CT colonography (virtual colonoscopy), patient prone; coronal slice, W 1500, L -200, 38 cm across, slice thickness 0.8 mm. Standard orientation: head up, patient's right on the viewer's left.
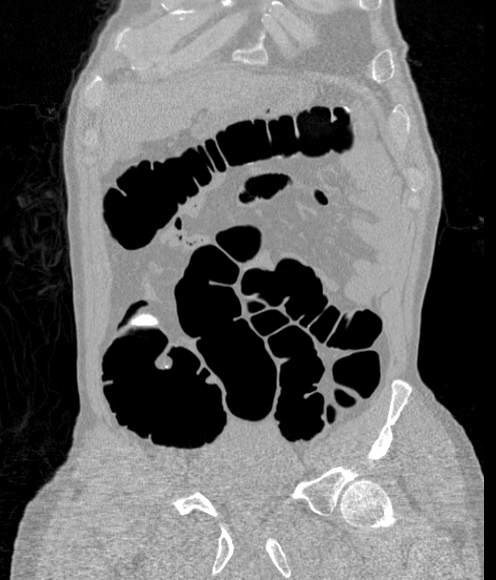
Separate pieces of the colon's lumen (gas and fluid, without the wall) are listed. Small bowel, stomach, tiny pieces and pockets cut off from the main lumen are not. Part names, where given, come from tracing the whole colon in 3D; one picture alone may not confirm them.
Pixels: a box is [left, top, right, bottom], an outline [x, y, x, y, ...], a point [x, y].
Colon lumen: 15 pieces.
| Part | Side | Place | Width | Content |
| --- | --- | --- | --- | --- |
| cecum near the ascending colon | on the patient's right | [102, 330, 225, 448] | 5.7 cm | no fluid |
| transverse colon | on the patient's right | outline [198, 146, 212, 166, 213, 170, 206, 165, 210, 180, 201, 185, 193, 176, 197, 191, 187, 194, 183, 203, 176, 203, 170, 219, 155, 230, 149, 242, 137, 248, 124, 247, 105, 220, 104, 200, 109, 189, 126, 196, 117, 180, 131, 167, 147, 161, 153, 170, 155, 162, 162, 164, 180, 158, 189, 148, 198, 153] | 3.9 cm | no fluid |
| cecum-ascending junction | on the patient's right | [132, 314, 156, 325] | 0.9 cm | fluid-filled, almost no gas, contrast-tagged, about 1550 HU |
| sigmoid colon | near the midline | outline [209, 245, 229, 258, 238, 273, 230, 284, 210, 278, 207, 283, 232, 289, 240, 306, 240, 314, 232, 321, 245, 320, 263, 341, 275, 367, 271, 407, 259, 419, 240, 417, 230, 410, 223, 381, 197, 347, 201, 336, 185, 332, 179, 321, 175, 288, 193, 253] | 4.3 cm | no fluid |
| transverse colon | on the patient's right | outline [208, 140, 212, 140, 214, 142, 215, 147, 219, 153, 219, 156, 223, 161, 225, 167, 224, 170, 219, 170, 217, 168, 207, 150, 206, 141] | 0.7 cm | gas only |
| transverse colon | on the patient's left | outline [313, 107, 327, 108, 331, 123, 337, 120, 334, 109, 342, 108, 348, 116, 346, 126, 351, 136, 347, 148, 339, 151, 331, 147, 316, 156, 296, 150, 287, 156, 276, 153, 231, 165, 216, 138, 231, 125, 262, 120, 271, 143, 270, 121, 288, 116, 294, 131, 298, 128, 296, 119, 300, 113] | 3.1 cm | almost all gas |
| sigmoid colon | near the midline | [216, 226, 259, 261] | 2.5 cm | gas only |
| sigmoid colon | on the patient's left | outline [283, 260, 293, 260, 309, 267, 319, 279, 321, 293, 327, 301, 322, 311, 332, 306, 339, 313, 323, 342, 310, 331, 322, 311, 303, 326, 300, 320, 304, 313, 294, 319, 286, 310, 289, 295, 284, 296, 279, 304, 270, 305, 259, 296, 259, 292, 246, 294, 242, 291, 246, 271, 259, 269, 273, 272] | 2.6 cm | filled with gas |
| sigmoid colon | near the midline | [248, 302, 264, 311] | 0.7 cm | filled with gas |
| sigmoid colon | near the midline | outline [269, 310, 278, 311, 288, 319, 288, 322, 273, 331, 263, 335, 255, 328, 251, 321, 251, 317] | 1.7 cm | gas-filled, no fluid |
| sigmoid colon | on the patient's left | [268, 326, 324, 440] | 3.0 cm | filled with gas |
| sigmoid colon | on the patient's left | [327, 310, 381, 349] | 2.3 cm | no fluid |
| sigmoid colon | on the patient's left | [327, 407, 334, 421] | 0.6 cm | gas only |
| junction of the sigmoid and descending colon | on the patient's left | [333, 351, 379, 397] | 2.9 cm | gas only |
| sigmoid colon | on the patient's left | [335, 390, 354, 406] | 0.9 cm | gas only |